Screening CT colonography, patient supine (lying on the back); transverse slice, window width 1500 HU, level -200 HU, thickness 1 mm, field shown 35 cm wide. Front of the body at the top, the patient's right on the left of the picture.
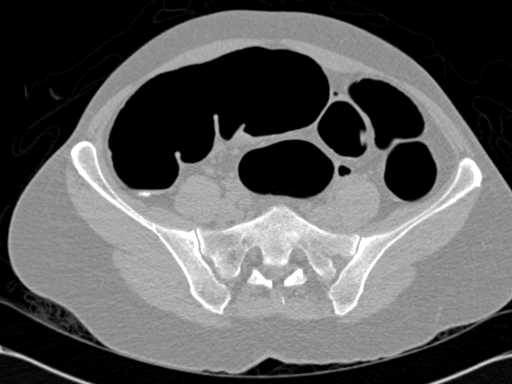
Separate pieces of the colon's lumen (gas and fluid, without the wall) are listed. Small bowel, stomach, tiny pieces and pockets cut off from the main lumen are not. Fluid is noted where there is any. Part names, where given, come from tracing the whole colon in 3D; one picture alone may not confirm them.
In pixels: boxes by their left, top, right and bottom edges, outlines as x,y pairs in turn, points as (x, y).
Level: about 5 cm below the top of the iliac crests. The open lumen of the colon shows in 5 places.
Ascending colon near the cecum, across the midline, at outline (252,47,295,52,320,67,327,80,328,97,315,119,305,126,260,135,246,132,242,122,227,139,221,135,219,115,214,113,209,151,201,159,188,162,176,150,173,155,178,169,169,186,135,188,125,183,114,167,109,139,127,101,160,74): 5.7 cm wide. Sigmoid colon, near the midline, at (l=239, t=140, r=333, b=197): 3.9 cm wide. Sigmoid colon, on the patient's left, at (l=318, t=102, r=365, b=156): 2.7 cm wide. Transverse colon, on the patient's left, at outline (363,79,381,81,406,96,421,116,423,126,420,133,411,137,393,137,387,146,377,146,370,117,349,92,351,85): 3.1 cm wide. Junction of the sigmoid and descending colon, on the patient's left, at (l=385, t=142, r=435, b=200): 3.4 cm wide.